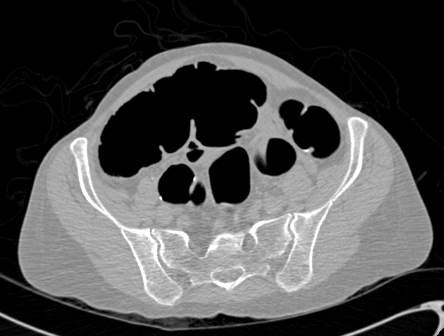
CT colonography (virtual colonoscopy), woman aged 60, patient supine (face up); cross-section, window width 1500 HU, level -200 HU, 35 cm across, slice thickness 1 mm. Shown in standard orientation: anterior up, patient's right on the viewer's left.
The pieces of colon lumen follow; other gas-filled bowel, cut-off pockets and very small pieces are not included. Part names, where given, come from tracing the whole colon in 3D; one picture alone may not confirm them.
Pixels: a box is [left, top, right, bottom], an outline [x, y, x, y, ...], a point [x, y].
The slice lies about 5 cm below the top of the iliac crests. Colon lumen: 5 pieces.
1. Cecum near the ascending colon, on the patient's right: outline [199, 62, 214, 65, 215, 71, 240, 70, 260, 79, 265, 86, 264, 101, 258, 105, 253, 98, 249, 99, 256, 110, 254, 123, 237, 130, 234, 135, 239, 136, 233, 143, 213, 146, 196, 137, 197, 127, 191, 118, 186, 140, 174, 151, 168, 152, 159, 144, 158, 161, 141, 166, 129, 176, 106, 172, 101, 166, 99, 146, 110, 118, 139, 93, 154, 93, 157, 81, 171, 77, 184, 66, 196, 69]; 4.8 cm wide; no fluid.
2. Sigmoid colon, on the patient's right: [158, 164, 204, 204]; 2.3 cm wide; gas only.
3. Sigmoid colon, near the midline: [209, 147, 249, 202]; 3.1 cm wide; gas-filled, no fluid.
4. Sigmoid colon, on the patient's left: [257, 139, 295, 174]; 2.2 cm wide; gas only.
5. Sigmoid-descending junction, on the patient's left: outline [289, 100, 302, 104, 300, 116, 309, 107, 316, 106, 324, 109, 333, 119, 338, 129, 339, 141, 336, 148, 328, 155, 314, 156, 312, 153, 315, 149, 312, 145, 302, 148, 294, 140, 294, 130, 287, 127, 280, 114, 280, 107]; 2.8 cm wide; no fluid.